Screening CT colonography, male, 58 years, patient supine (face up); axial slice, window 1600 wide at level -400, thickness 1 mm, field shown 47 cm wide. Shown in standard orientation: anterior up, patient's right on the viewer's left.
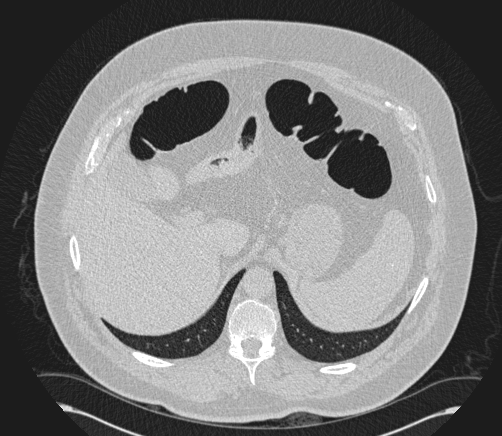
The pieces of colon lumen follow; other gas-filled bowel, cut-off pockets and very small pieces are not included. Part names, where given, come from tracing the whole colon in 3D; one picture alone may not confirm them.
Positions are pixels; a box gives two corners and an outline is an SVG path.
Height: about 19 cm above the top of the iliac crests. Colon lumen: 2 pieces.
| Part | Side | Place | Width | Content |
| --- | --- | --- | --- | --- |
| transverse colon running into the hepatic flexure | on the patient's right | outline M206 81L221 84L227 92V106L218 121L171 149L158 148L141 136L153 153L149 158L136 157L130 140L144 107L175 88H182L186 93L188 86Z | 4.7 cm | no fluid |
| stretch from the descending colon to the transverse colon | on the patient's left | outline M281 80L306 85L310 90L309 105L316 93L326 95L336 107L333 116L341 120L333 129L337 134L359 130L358 140L362 141L365 134L377 140L390 171V183L384 193L366 197L330 176L328 160L341 140L325 156L313 158L304 146L320 134L303 141L297 135L302 124L292 126L288 135L274 126L266 94Z | 4.6 cm | gas only |